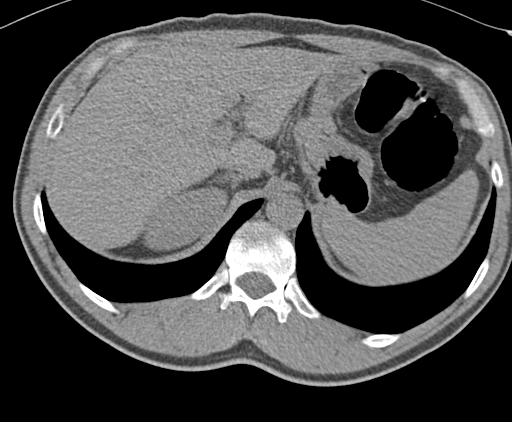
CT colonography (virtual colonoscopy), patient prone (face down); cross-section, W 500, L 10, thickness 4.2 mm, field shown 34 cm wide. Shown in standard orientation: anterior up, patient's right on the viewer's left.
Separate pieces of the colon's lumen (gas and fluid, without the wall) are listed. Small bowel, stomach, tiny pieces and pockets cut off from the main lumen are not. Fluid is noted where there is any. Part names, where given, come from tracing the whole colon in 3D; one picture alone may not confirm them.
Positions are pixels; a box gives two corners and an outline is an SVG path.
The slice lies about 12 cm above the top of the iliac crests. 2 separate pieces of colon lumen.
1. Left colic (splenic) flexure, on the patient's left: outline M382 72H393L403 77L413 83L415 91H409L401 100L399 107L384 119L377 129L369 130L358 121L357 109L367 85Z; 2.5 cm wide.
2. Descending colon running into the left colic (splenic) flexure, on the patient's left: outline M428 101V107L434 111L431 118L435 120L442 115L449 122L450 127L442 132L453 134L455 152L447 154L451 161L441 177L421 187L409 188L401 184L409 182L408 177L397 179L388 173L384 166L383 145L405 122L422 112V105Z; 3.8 cm wide.
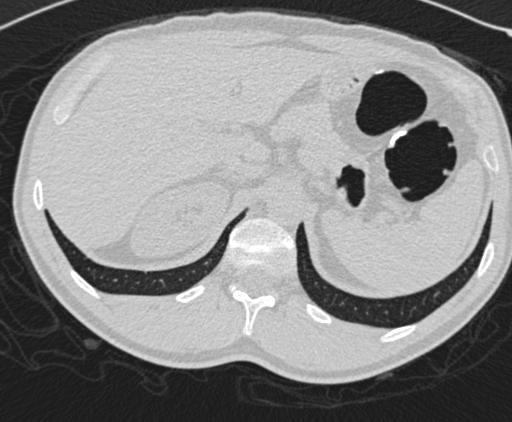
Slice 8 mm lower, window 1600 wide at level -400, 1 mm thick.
The open lumen of the colon shows in 2 places.
1. Left colic (splenic) flexure, on the patient's left: x1=356 y1=72 x2=425 y2=134; 3.4 cm wide.
2. Descending colon running into the left colic (splenic) flexure, on the patient's left: x1=385 y1=121 x2=455 y2=200; 3.5 cm wide; gas-filled; some tagged residue lies along the wall.
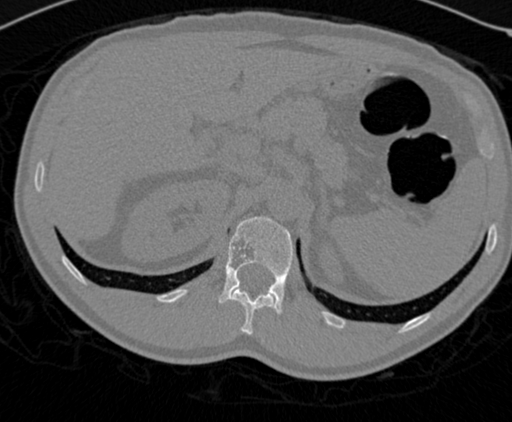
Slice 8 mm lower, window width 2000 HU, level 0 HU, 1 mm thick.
The open lumen of the colon shows in 2 places.
1. Transverse colon near the left colic (splenic) flexure, on the patient's left: x1=361 y1=79 x2=429 y2=134; 2.9 cm wide.
2. Descending colon running into the left colic (splenic) flexure, on the patient's left: x1=388 y1=133 x2=454 y2=202; 3.4 cm wide.